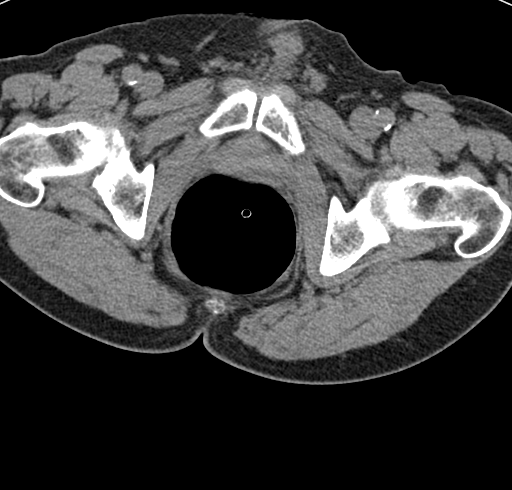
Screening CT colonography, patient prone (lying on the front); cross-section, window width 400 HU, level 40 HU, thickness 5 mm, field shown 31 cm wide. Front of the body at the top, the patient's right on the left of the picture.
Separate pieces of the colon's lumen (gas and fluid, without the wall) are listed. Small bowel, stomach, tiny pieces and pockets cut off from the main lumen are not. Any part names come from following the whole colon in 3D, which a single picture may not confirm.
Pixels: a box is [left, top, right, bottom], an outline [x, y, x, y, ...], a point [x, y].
Level: about 17 cm below the top of the iliac crests. The open lumen of the colon shows in one place.
Rectum at [173, 178, 294, 290]: 6.3 cm wide, filled with gas.